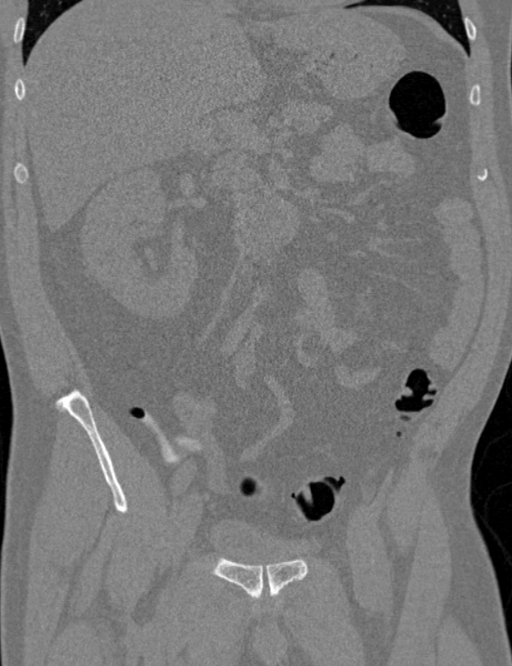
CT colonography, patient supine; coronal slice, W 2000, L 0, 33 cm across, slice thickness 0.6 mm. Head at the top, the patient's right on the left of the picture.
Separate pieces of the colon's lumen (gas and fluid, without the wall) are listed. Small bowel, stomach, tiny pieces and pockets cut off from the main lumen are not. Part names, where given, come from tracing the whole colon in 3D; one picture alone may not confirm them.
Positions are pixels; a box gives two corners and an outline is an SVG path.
The open lumen of the colon shows in 5 places.
Cecum, on the patient's right, at x1=164 y1=447 x2=179 y2=462: 0.7 cm wide, fluid-filled, almost no gas, tagged bright, near 380 HU. Cecum, on the patient's right, at x1=176 y1=437 x2=201 y2=450: 0.6 cm wide, fluid-filled, almost no gas, tagged (240 HU). Sigmoid colon, on the patient's left, at outline M318 482L324 483L330 488L333 502L330 510L321 515L319 519H309L306 513L303 511V507L298 502V498L301 496L306 504L311 507L313 505V494L311 491L310 483Z: 1.3 cm wide, no fluid. Splenic flexure, on the patient's left, at x1=390 y1=71 x2=444 y2=137: 3.3 cm wide, gas only. Sigmoid-descending junction, on the patient's left, at outline M416 369H419L425 373V376L429 382L426 388L427 391H434V393H424L421 397V400L424 402H431L429 405L424 406L419 410H400L396 406V402L401 401L402 397L407 398L413 396V389L406 384L410 374Z: 1.2 cm wide, filled with gas.